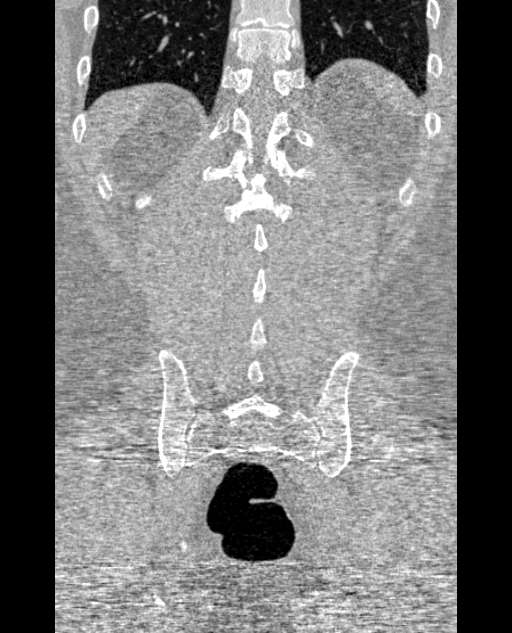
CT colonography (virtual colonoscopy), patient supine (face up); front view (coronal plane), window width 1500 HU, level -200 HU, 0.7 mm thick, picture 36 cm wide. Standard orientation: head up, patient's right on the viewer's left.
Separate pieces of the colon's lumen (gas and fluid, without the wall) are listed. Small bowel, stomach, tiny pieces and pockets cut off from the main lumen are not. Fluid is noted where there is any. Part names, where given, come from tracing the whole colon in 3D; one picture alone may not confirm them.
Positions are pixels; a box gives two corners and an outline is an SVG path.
The open lumen of the colon shows in one place.
1. Rectum, near the midline: x1=207 y1=463 x2=293 y2=560; 3.9 cm wide.